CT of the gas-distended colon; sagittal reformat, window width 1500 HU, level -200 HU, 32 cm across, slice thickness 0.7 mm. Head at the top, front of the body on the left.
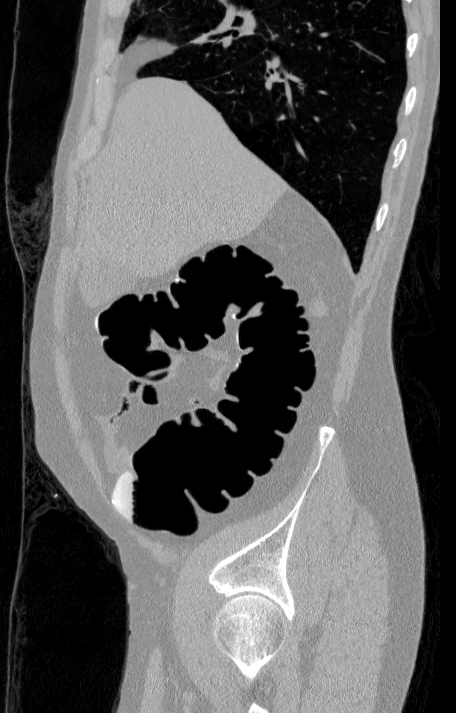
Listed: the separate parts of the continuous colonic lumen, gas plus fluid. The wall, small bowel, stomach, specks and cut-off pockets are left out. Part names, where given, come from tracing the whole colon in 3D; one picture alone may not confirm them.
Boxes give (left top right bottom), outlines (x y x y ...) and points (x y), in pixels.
The fluid lies against the anterior wall of the bowel, so the patient is prone (face down).
The plane lies 9 cm right of the midline. The open lumen of the colon shows in one place.
Stretch from the transverse colon to the cecum at outline (224 245 232 257 239 246 249 249 271 265 265 278 274 276 282 289 296 293 295 307 303 310 298 317 307 328 295 333 308 338 298 351 312 353 314 376 307 390 293 386 300 400 286 408 295 412 294 423 288 432 274 429 281 449 268 459 265 473 246 470 252 483 245 492 234 497 221 489 227 504 210 512 184 488 196 529 189 534 149 529 125 520 112 505 124 459 163 424 180 425 185 413 190 425 202 426 198 409 238 431 218 404 240 400 225 389 243 355 254 350 241 348 239 328 263 313 264 302 239 318 241 306 228 303 223 333 214 338 205 332 207 342 196 350 180 336 178 349 167 344 151 327 144 350 166 353 169 363 143 375 107 353 109 336 100 333 100 314 123 296 133 294 140 302 150 294 157 302 159 292 178 309 171 285 186 283 181 268 194 257 204 262 207 253): 4.8 cm wide, a little fluid, contrast-tagged, about 340 HU, up to 19 mm deep, fluid at (111 456 137 523).